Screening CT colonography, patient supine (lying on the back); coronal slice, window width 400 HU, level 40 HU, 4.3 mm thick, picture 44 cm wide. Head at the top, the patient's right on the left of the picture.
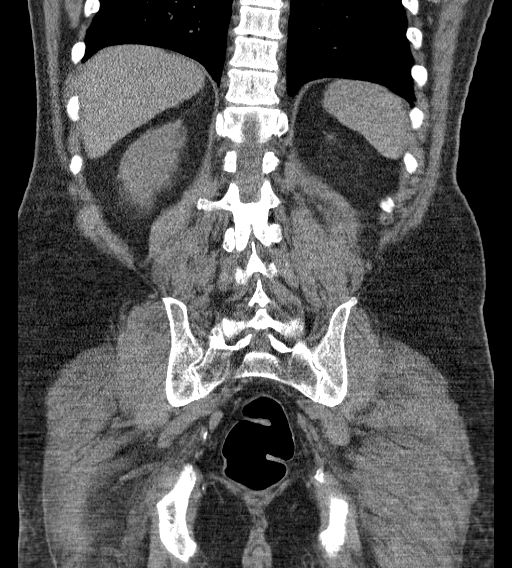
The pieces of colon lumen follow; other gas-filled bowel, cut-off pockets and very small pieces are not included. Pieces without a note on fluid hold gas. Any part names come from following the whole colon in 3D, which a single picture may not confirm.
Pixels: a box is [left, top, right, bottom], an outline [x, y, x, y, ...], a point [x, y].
One piece of colon lumen.
| Part | Side | Place | Width |
| --- | --- | --- | --- |
| colonic loop | near the midline | outline [259, 399, 272, 400, 279, 406, 290, 435, 292, 451, 288, 458, 266, 451, 263, 458, 282, 466, 283, 474, 264, 487, 255, 488, 228, 474, 224, 446, 232, 430, 241, 422, 266, 428, 273, 425, 269, 417, 248, 414, 249, 406] | 3.4 cm |